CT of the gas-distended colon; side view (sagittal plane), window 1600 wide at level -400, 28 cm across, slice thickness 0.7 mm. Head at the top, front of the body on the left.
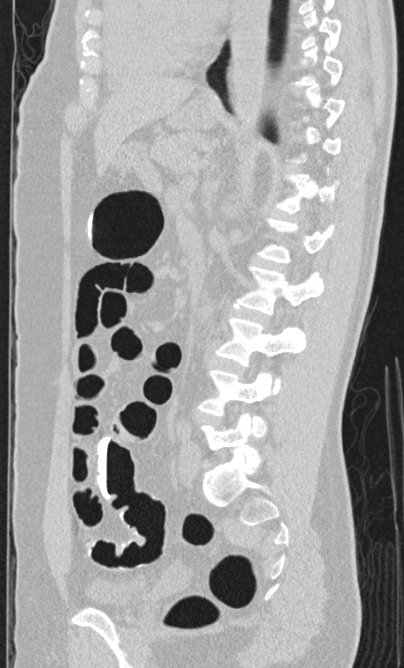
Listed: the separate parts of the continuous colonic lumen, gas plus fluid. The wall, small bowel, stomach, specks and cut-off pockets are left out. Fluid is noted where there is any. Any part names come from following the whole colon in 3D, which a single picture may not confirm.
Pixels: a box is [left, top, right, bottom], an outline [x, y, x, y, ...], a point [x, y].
Position: prone, as the fluid layers on the anterior side.
The plane lies 2 cm left of the midline. The open lumen of the colon shows in 6 places.
1. Transverse colon: [87, 191, 163, 258]; 4.5 cm wide; under 5% fluid, contrast-tagged, about 630 HU, up to 5 mm deep, fluid at [87, 214, 93, 239].
2. Sigmoid colon: outline [102, 439, 109, 439, 128, 450, 133, 464, 133, 490, 163, 506, 160, 554, 149, 562, 108, 566, 92, 557, 99, 541, 113, 544, 114, 556, 119, 558, 131, 543, 141, 548, 147, 540, 136, 526, 125, 520, 129, 505, 116, 508, 112, 504, 118, 494, 111, 492, 111, 497, 106, 498, 100, 489, 98, 446]; 2.4 cm wide; about 10% fluid, contrast-tagged, about 1240 HU, up to 10 mm deep, fluid at [97, 439, 111, 498].
3. Sigmoid colon: [120, 402, 155, 437]; 2.1 cm wide.
4. Rectum: [164, 596, 218, 628]; 2.0 cm wide.
5. Sigmoid colon: [183, 514, 212, 544]; 1.9 cm wide.
6. Rectum: [210, 556, 255, 607]; 3.0 cm wide.